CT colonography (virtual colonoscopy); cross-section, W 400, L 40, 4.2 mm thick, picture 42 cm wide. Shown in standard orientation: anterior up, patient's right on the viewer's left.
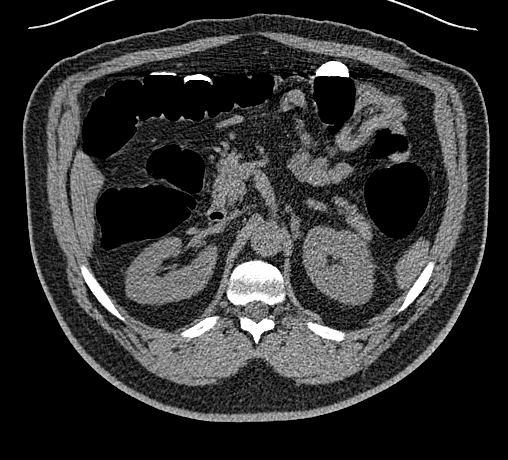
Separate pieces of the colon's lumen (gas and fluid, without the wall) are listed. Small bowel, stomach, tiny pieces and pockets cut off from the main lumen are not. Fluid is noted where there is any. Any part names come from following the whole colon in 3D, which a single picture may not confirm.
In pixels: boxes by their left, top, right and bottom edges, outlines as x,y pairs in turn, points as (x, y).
Position: prone (lying on the front), as the fluid layers on the front side.
The slice lies about 14 cm above the iliac crests. The open lumen of the colon shows in 6 places.
1. Transverse colon, on the patient's right: outline (197,74,207,77,210,87,215,80,229,76,244,76,247,80,262,77,271,80,271,92,255,104,242,106,234,100,228,110,214,115,205,108,199,119,184,114,171,119,164,111,145,118,137,113,133,133,117,149,95,154,88,148,84,123,93,104,101,97,104,99,114,85,132,81,143,87,149,76,173,76,185,86,185,78); 3.8 cm wide; under 5% fluid, contrast-tagged, about 1340 HU, up to 8 mm deep, fluid at (l=185, t=74, r=209, b=83).
2. Hepatic flexure, on the patient's right: (l=98, t=187, r=189, b=246); 4.1 cm wide.
3. Transverse colon, on the patient's right: outline (170,146,177,149,174,155,175,158,181,158,184,151,188,151,195,154,201,162,201,185,197,191,182,187,170,180,165,174,154,175,155,168,150,167,148,164,150,158,156,151); 2.5 cm wide.
4. Hepatic flexure, on the patient's right: (l=166, t=190, r=193, b=206); 0.6 cm wide.
5. Transverse colon, on the patient's left: (l=315, t=61, r=353, b=122); 3.1 cm wide; about 20% fluid, tagged bright, near 1510 HU, up to 15 mm deep, fluid at (l=316, t=61, r=348, b=78).
6. Descending colon near the left colic (splenic) flexure, on the patient's left: (l=365, t=164, r=427, b=236); 4.9 cm wide.